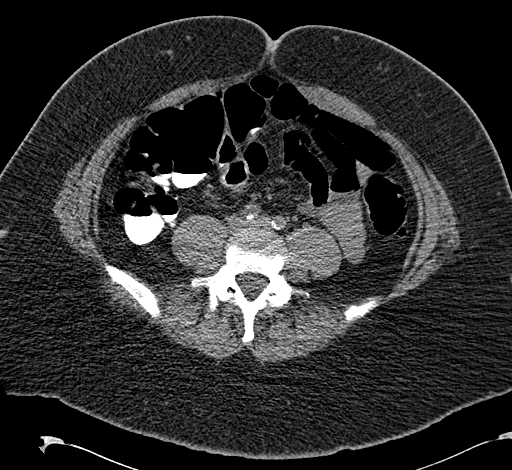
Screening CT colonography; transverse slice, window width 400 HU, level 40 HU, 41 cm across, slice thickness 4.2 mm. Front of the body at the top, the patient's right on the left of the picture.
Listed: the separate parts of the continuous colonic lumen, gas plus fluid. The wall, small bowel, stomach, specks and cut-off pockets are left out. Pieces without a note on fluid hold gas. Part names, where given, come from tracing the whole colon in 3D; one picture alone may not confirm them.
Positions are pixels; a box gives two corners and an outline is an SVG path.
Patient supine: fluid settles along the back wall.
The slice lies at the top of the iliac crests. Colon lumen: 5 pieces.
Loop of colon, on the patient's right, at x1=115 y1=191 x2=125 y2=210: 0.7 cm wide. Loop of colon, on the patient's right, at outline M157 188L162 190L161 196L168 197L174 202L176 207L175 215L162 224L151 240L136 243L126 234L124 221L140 204L141 199H145L149 213L159 217L161 210L149 197L160 194L156 190Z: 2.6 cm wide, fluid fills about 65%, contrast-tagged, about 910 HU, up to 26 mm deep, fluid at x1=124 y1=212 x2=175 y2=243. Loop of colon, on the patient's right, at outline M205 97L218 101L221 128L214 155L206 156L210 164L201 178L184 187L169 180L165 189L160 182L163 165L160 161L151 162L148 171L128 166L126 159L130 152L144 160L150 157L148 151L131 147L139 129L144 127L153 137H160V132L148 122L152 115L167 109L187 113V105Z: 4.3 cm wide, 10% of it is fluid, tagged bright, near 850 HU, up to 15 mm deep, fluid at x1=160 y1=171 x2=205 y2=189. Loop of colon, near the midline, at x1=225 y1=85 x2=263 y2=138: 2.7 cm wide. Loop of colon, on the patient's left, at x1=366 y1=180 x2=403 y2=233: 2.2 cm wide.